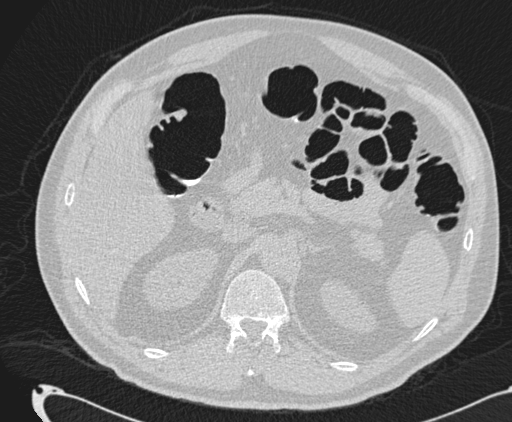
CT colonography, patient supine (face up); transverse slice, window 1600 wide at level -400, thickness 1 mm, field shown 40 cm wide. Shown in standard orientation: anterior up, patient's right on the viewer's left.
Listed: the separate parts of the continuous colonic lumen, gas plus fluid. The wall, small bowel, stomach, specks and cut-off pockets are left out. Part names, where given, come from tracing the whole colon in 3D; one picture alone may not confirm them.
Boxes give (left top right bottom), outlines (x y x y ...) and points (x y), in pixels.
Level: about 16 cm above the iliac crests. The open lumen of the colon shows in 4 places.
Transverse colon running into the right colic (hepatic) flexure, on the patient's right, at outline (193 73 205 73 216 80 224 105 223 130 216 155 204 157 209 164 199 176 185 178 167 172 185 187 182 196 169 197 150 156 149 150 154 147 150 133 155 126 164 130 162 120 168 124 173 117 180 122 187 115 184 107 170 112 162 107 165 93 174 81): 3.9 cm wide, under 5% fluid, tagged bright, near 230 HU, up to 4 mm deep, fluid at (174 193 183 197). Transverse colon, on the patient's left, at (263 66 317 119): 3.4 cm wide, gas-filled, no fluid. Descending colon near the left colic (splenic) flexure, on the patient's left, at (415 157 463 214): 3.3 cm wide, filled with gas. Descending colon, on the patient's left, at (438 217 456 229): 0.9 cm wide, no fluid.